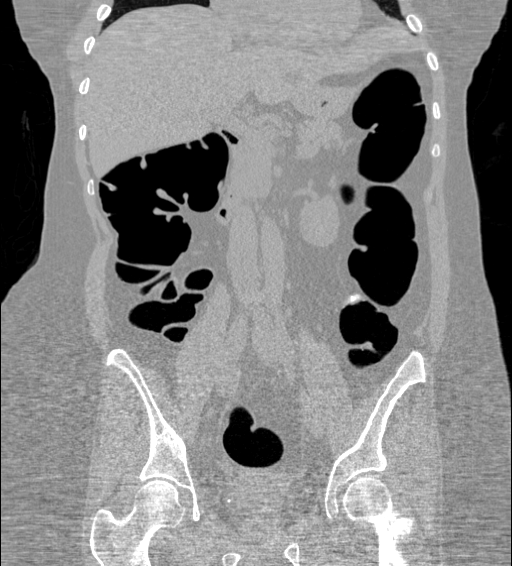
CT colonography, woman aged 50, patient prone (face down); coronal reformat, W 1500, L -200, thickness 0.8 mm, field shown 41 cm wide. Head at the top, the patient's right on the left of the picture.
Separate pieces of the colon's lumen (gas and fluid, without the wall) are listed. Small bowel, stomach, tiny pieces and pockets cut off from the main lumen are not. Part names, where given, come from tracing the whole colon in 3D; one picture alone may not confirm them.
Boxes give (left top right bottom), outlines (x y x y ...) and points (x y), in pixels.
Colon lumen: 8 pieces.
Stretch from the hepatic flexure to the cecum-ascending junction, on the patient's right, at outline (210 133 220 136 227 147 225 172 216 185 214 205 208 210 194 210 189 206 187 192 182 193 180 203 164 189 155 190 160 199 178 209 155 206 152 213 165 216 168 223 174 216 180 216 187 224 190 236 185 250 170 264 120 258 119 233 109 219 112 214 103 208 100 183 111 192 118 188 102 179 117 165 135 157 140 157 139 166 144 169 147 154 172 146 184 144 190 149 190 143 197 140 207 150 209 146 203 137): 4.0 cm wide, no fluid. Cecum-ascending junction, on the patient's right, at outline (117 263 146 270 158 271 144 280 127 281 119 275 116 269): 1.2 cm wide, gas-filled, no fluid. Cecum near the ascending colon, on the patient's right, at (162 281 176 299): 0.9 cm wide, no fluid. Sigmoid colon near the rectum, near the midline, at outline (237 409 242 409 250 416 252 420 249 426 250 432 253 433 261 428 277 437 282 449 277 460 268 465 250 466 239 463 230 456 223 439 230 424 231 414): 2.8 cm wide, no fluid. Descending colon near the sigmoid colon, on the patient's left, at outline (360 302 367 302 376 313 386 315 389 323 397 330 392 347 379 360 362 365 350 360 350 350 368 350 372 353 378 351 369 340 360 343 346 341 340 328 342 310): 3.0 cm wide, gas-filled, no fluid. Transverse colon, on the patient's left, at (343 187 352 201): 0.8 cm wide, gas-filled, no fluid. Transverse colon, on the patient's left, at (348 187 417 305): 4.3 cm wide, gas-filled, no fluid. Splenic flexure running into the transverse colon, on the patient's left, at (353 70 425 182): 3.9 cm wide, gas only.